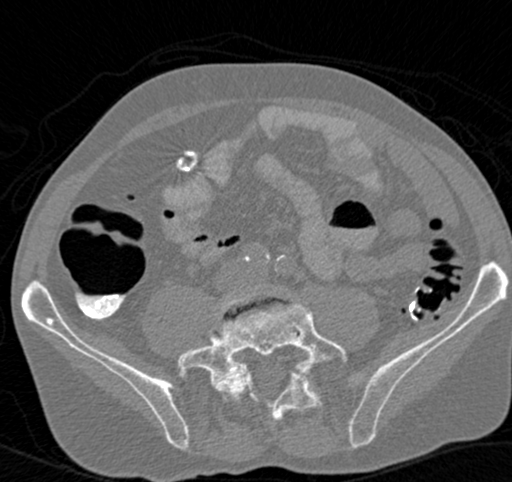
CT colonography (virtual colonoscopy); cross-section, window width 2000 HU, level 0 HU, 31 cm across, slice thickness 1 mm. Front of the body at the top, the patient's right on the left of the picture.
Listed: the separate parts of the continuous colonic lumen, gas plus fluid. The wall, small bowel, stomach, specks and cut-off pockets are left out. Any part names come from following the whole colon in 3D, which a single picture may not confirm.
Positions are pixels; a box gives two corners and an outline is an SVG path.
Patient supine (lying on the back): fluid settles along the posterior wall.
Height: about 3 cm below the top of the iliac crests. The open lumen of the colon shows in 5 places.
1. Ascending colon, on the patient's right: x1=60 y1=230 x2=144 y2=319; 3.5 cm wide; fluid fills about 20%, tagged (970 HU), up to 18 mm deep, fluid at x1=77 y1=291 x2=124 y2=319.
2. Ascending colon near the cecum, on the patient's right: outline M83 205L95 206L109 213L126 215L140 224V235L136 239L124 234L118 229H106L99 219L83 221L74 220V212Z; 1.1 cm wide; gas-filled, no fluid.
3. Sigmoid-descending junction, on the patient's left: outline M426 278H432L437 281L447 278V280L451 284L458 286V290H452L449 293V299L444 295L437 307L433 310L430 308L422 307L419 303L418 291H421L423 294H430L433 291V287L424 282V279Z; 1.0 cm wide; gas-filled; some tagged residue lies along the wall.
4. Sigmoid-descending junction, on the patient's left: x1=430 y1=240 x2=452 y2=260; 0.8 cm wide; filled with gas.
5. Sigmoid-descending junction, on the patient's left: x1=432 y1=264 x2=457 y2=275; 0.5 cm wide; filled with gas.